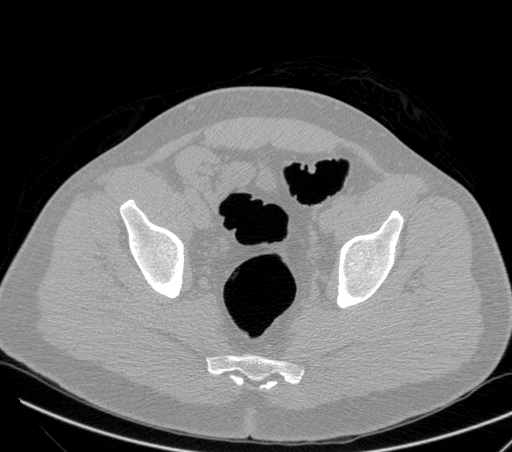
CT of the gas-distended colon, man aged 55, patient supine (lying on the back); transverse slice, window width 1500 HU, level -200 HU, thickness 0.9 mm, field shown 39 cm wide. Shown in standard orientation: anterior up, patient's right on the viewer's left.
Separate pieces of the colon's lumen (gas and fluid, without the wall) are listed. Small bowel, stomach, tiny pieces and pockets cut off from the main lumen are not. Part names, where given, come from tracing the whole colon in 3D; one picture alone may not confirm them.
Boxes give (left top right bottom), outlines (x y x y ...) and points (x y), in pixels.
Level: about 12 cm below the top of the iliac crests. The open lumen of the colon shows in 3 places.
| Part | Side | Place | Width | Content |
| --- | --- | --- | --- | --- |
| sigmoid colon near the rectum | near the midline | (220 194 287 243) | 2.9 cm | gas only |
| rectum near the sigmoid colon | near the midline | (224 255 295 336) | 4.5 cm | gas-filled, no fluid |
| sigmoid colon | on the patient's left | (284 160 347 204) | 2.2 cm | filled with gas |